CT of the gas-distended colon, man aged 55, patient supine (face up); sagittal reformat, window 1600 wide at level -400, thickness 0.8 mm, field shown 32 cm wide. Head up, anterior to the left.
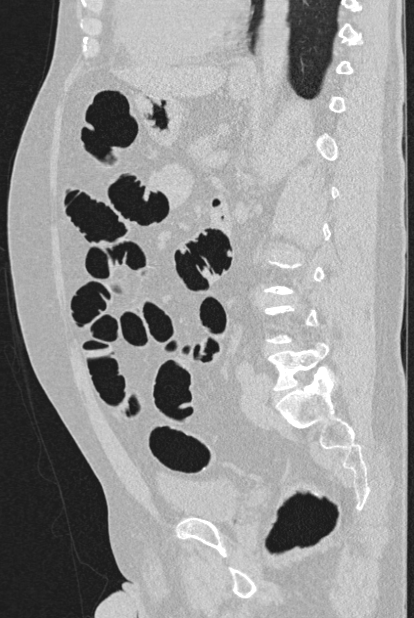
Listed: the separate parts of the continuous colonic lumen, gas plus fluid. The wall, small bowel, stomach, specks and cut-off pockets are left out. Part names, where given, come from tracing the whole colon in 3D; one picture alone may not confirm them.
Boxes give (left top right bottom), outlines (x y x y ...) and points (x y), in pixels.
The plane lies 3 cm left of the midline. Colon lumen: 4 pieces.
1. Transverse colon: (81 91 137 159); 3.1 cm wide; gas only.
2. Sigmoid colon: (150 427 209 472); 2.8 cm wide; gas only.
3. Sigmoid colon: (154 360 192 419); 2.6 cm wide; gas-filled, no fluid.
4. Rectum: outline (297 493 308 493 320 500 324 497 341 513 337 513 331 530 313 544 296 544 279 552 271 552 266 540 278 520 278 511); 3.9 cm wide; gas-filled, no fluid.